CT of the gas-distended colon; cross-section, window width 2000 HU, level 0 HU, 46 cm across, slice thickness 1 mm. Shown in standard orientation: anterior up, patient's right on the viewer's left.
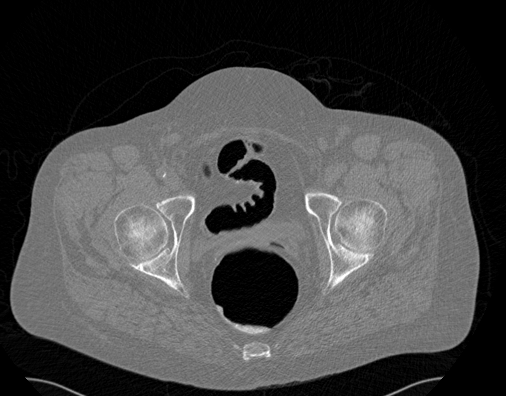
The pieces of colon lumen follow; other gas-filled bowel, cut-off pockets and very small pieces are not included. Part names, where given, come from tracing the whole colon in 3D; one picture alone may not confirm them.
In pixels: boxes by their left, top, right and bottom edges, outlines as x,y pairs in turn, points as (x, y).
Position: supine (face up), as the fluid layers on the back side.
Height: about 15 cm below the top of the iliac crests. One piece of colon lumen.
Rectum, across the midline, at (l=212, t=249, r=297, b=333): 6.9 cm wide, fluid fills about 5%, contrast-tagged, about 410 HU, fluid at (l=228, t=319, r=269, b=333).